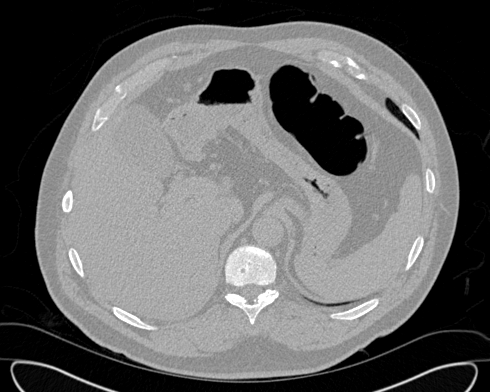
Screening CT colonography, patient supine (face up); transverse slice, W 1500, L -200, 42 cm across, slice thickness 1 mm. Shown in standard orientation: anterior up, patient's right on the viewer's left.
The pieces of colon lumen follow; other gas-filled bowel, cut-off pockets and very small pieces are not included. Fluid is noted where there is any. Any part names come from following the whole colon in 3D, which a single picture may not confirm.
Positions are pixels; a box gives two corners and an outline is an SVG path.
Height: about 18 cm above the top of the iliac crests. The open lumen of the colon shows in one place.
1. Splenic flexure running into the transverse colon, on the patient's left: outline M289 65L306 73L315 88L308 99L310 103L319 94L327 95L343 111L340 120L348 116L362 126V131L353 137L364 139V158L349 173L334 174L323 168L277 120L270 82L281 67Z; 4.0 cm wide.
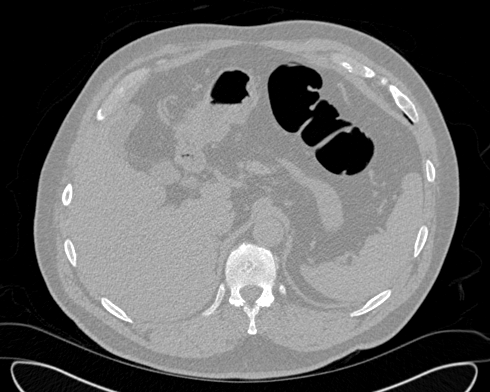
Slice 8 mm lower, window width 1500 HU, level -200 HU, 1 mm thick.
2 separate pieces of colon lumen.
1. Splenic flexure running into the transverse colon, on the patient's left: outline M282 65L314 70L320 77L321 85L318 88L309 84L306 86L308 91L318 94L308 109L313 111L321 101H326L338 114L334 118L349 124L332 131L313 145L306 143L302 137L312 116L297 130H286L273 113L268 90L271 74Z; 3.4 cm wide.
2. Descending colon running into the splenic flexure, on the patient's left: x1=316 y1=128 x2=373 y2=174; 3.2 cm wide.
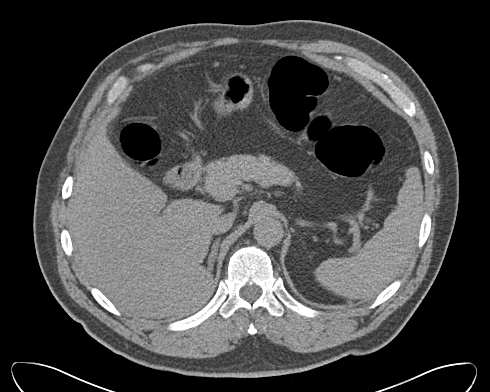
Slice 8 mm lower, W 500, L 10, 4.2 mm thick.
The open lumen of the colon shows in 4 places.
1. Right colic (hepatic) flexure, on the patient's right: x1=122 y1=124 x2=158 y2=159; 2.7 cm wide.
2. Transverse colon near the splenic flexure, on the patient's left: x1=269 y1=57 x2=326 y2=129; 3.4 cm wide.
3. Splenic flexure, on the patient's left: x1=311 y1=120 x2=326 y2=137; 1.0 cm wide.
4. Descending colon running into the splenic flexure, on the patient's left: x1=316 y1=126 x2=382 y2=174; 4.1 cm wide.